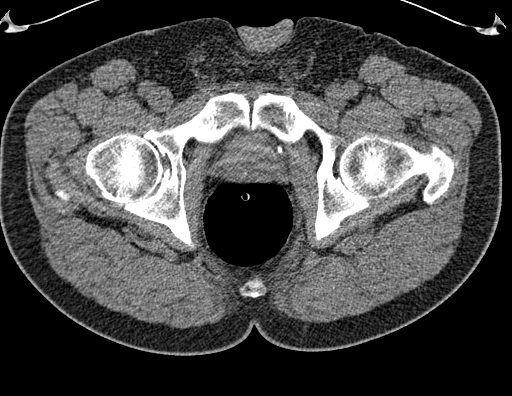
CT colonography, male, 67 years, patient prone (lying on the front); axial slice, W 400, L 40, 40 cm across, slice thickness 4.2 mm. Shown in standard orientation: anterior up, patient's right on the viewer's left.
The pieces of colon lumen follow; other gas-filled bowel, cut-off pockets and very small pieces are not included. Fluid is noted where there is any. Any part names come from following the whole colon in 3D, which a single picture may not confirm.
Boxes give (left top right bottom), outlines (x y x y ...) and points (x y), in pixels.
The slice lies about 16 cm below the top of the iliac crests. Colon lumen: one piece.
Rectum, near the midline, at (205 185 291 264): 5.8 cm wide.
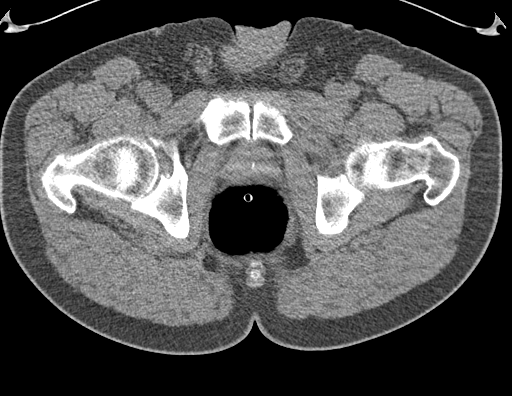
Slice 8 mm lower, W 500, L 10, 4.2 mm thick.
Colon lumen: one piece.
Rectum, near the midline, at (211 187 286 251): 4.3 cm wide.